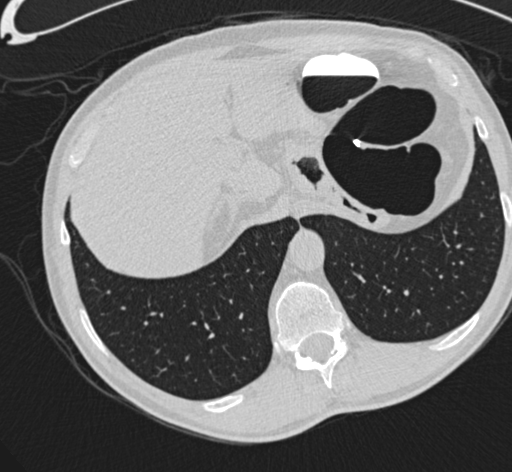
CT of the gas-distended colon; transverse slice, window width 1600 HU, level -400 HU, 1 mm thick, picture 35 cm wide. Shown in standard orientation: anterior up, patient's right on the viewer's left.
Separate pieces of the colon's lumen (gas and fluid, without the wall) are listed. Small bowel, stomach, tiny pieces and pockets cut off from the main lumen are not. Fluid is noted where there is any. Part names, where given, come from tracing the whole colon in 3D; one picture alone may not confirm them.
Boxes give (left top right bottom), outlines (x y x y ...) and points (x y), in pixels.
Patient prone: fluid settles along the front wall.
Height: about 15 cm above the iliac crests. 2 separate pieces of colon lumen.
1. Transverse colon, near the midline: (302 53 378 111); 3.5 cm wide; 45% of it is fluid, tagged bright, near 900 HU, up to 17 mm deep, fluid at (303 53 378 77).
2. Splenic flexure running into the transverse colon, on the patient's left: (323 86 440 214); 4.2 cm wide; gas-filled; some tagged residue lies along the wall.